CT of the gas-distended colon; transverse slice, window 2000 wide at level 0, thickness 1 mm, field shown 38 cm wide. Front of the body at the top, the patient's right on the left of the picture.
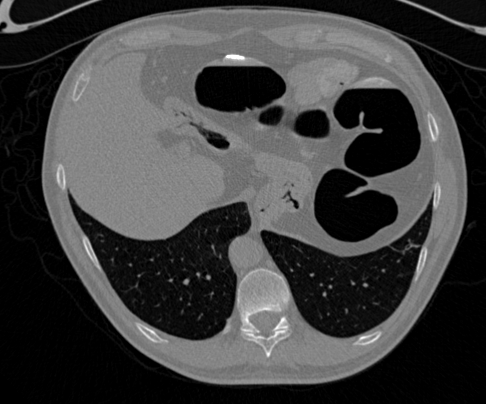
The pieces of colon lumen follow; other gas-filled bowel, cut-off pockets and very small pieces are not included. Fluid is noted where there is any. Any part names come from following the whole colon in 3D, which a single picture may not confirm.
Positions are pixels; a box gives two corners and an outline is an SVG path.
The fluid lies against the front wall of the bowel, so the patient is prone (face down).
Level: about 19 cm above the iliac crests. The open lumen of the colon shows in 5 places.
Colon, near the midline, at x1=195 y1=54 x2=285 y2=111: 4.3 cm wide, 15% of it is fluid, about 170 HU, up to 10 mm deep, fluid at x1=207 y1=54 x2=266 y2=66. Colon, near the midline, at x1=260 y1=107 x2=281 y2=123: 1.1 cm wide. Colon, on the patient's left, at x1=295 y1=110 x2=328 y2=137: 2.0 cm wide. Colon, on the patient's left, at x1=315 y1=169 x2=397 y2=241: 3.4 cm wide. Colon, on the patient's left, at x1=334 y1=77 x2=419 y2=176: 3.3 cm wide, fluid fills about 5%, near 170 HU, up to 10 mm deep, fluid at x1=349 y1=77 x2=397 y2=89.